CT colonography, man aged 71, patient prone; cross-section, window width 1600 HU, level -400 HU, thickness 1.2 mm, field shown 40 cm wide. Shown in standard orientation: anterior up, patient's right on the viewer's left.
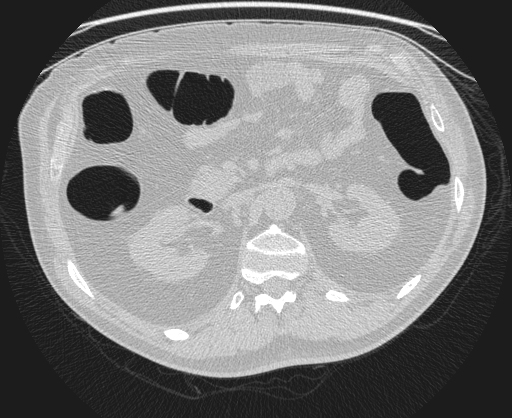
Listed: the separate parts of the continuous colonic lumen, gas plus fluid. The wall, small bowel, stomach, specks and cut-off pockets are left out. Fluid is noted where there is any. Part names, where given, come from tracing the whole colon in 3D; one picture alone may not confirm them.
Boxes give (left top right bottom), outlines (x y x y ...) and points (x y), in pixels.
Height: about 11 cm above the iliac crests. The open lumen of the colon shows in 4 places.
1. Ascending colon, on the patient's right: (67 166 139 219); 3.8 cm wide.
2. Transverse colon near the hepatic flexure, on the patient's right: (83 91 132 143); 3.6 cm wide.
3. Transverse colon, on the patient's right: (147 70 233 124); 3.3 cm wide.
4. Descending colon, on the patient's left: outline (383 93 414 96 448 164 448 181 435 185 417 199 401 190 399 175 406 170 417 175 425 173 402 157 372 111 374 99); 3.3 cm wide.